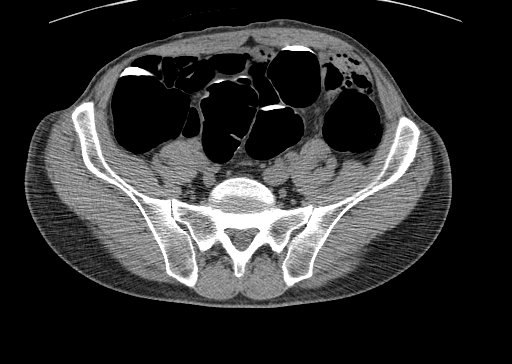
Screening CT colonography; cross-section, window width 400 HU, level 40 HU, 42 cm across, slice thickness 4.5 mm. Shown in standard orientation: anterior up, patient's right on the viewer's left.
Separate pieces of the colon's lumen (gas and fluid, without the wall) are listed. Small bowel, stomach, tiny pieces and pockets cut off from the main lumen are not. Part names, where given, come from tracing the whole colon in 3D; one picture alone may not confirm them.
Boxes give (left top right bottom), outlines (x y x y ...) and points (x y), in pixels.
Patient prone (face down): fluid settles along the front wall.
The slice lies about 6 cm below the iliac crests. Colon lumen: 5 pieces.
Cecum, on the patient's right, at (113 67 188 151): 5.0 cm wide, 5% of it is fluid, tagged (1120 HU), up to 9 mm deep, fluid at (121 67 146 77). Sigmoid colon, near the midline, at (202 82 256 161): 3.2 cm wide, gas-filled, no fluid. Sigmoid colon, near the midline, at (247 108 302 158): 3.3 cm wide, gas, with bright residue at its wall. Sigmoid colon, on the patient's left, at (268 46 318 105): 3.8 cm wide, fluid fills about 5%, contrast-tagged, about 980 HU, up to 6 mm deep, fluid at (284 46 310 52). Sigmoid-descending junction, on the patient's left, at (323 93 378 150): 3.7 cm wide, filled with gas.